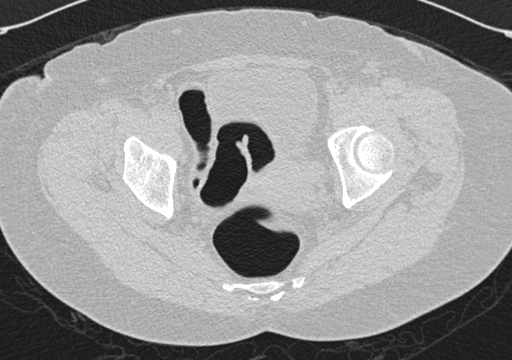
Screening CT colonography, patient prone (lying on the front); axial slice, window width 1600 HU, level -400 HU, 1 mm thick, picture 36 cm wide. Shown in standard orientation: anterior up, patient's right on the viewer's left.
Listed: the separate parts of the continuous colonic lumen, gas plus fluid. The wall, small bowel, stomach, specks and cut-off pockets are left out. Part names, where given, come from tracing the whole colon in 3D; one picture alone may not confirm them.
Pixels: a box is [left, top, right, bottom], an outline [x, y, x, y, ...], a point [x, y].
Height: about 10 cm below the iliac crests. Colon lumen: one piece.
Rectum, near the midline, at [213, 208, 298, 276]: 3.7 cm wide, gas-filled, no fluid.
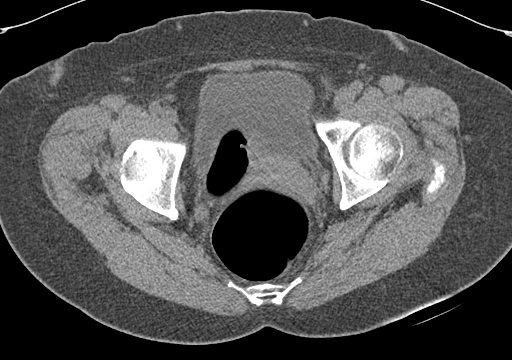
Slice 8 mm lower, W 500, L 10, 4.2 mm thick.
The open lumen of the colon shows in one place.
Rectum, near the midline, at [213, 192, 305, 279]: 5.1 cm wide, gas-filled, no fluid.
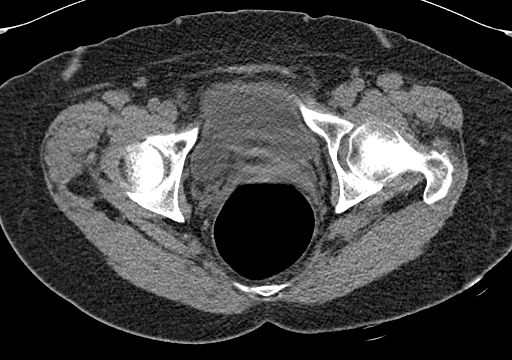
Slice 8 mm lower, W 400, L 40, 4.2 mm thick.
The open lumen of the colon shows in one place.
Rectum, near the midline, at [215, 173, 312, 277]: 6.2 cm wide, about 5% fluid, not tagged, about 20 HU, up to 11 mm deep, fluid at [242, 173, 285, 187].